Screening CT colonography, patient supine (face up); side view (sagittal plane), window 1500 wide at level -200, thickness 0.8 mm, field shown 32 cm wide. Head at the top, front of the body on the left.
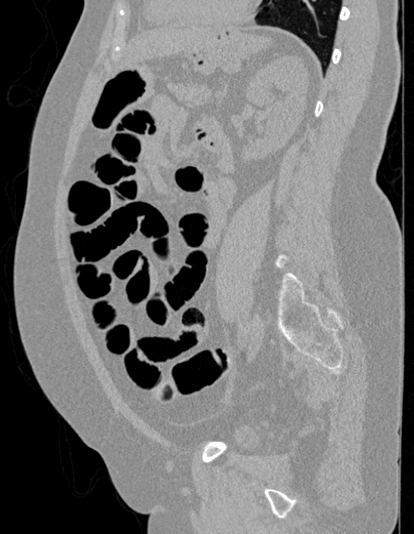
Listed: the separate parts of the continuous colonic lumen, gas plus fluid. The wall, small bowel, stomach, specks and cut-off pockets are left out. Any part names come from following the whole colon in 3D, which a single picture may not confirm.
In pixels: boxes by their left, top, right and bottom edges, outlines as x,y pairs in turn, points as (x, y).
The plane lies 5 cm left of the midline. Colon lumen: 2 pieces.
1. Transverse colon: (l=68, t=181, r=109, b=224); 2.6 cm wide; no fluid.
2. Sigmoid colon: outline (217,350,220,350,225,356,226,363,219,375,211,383,203,385,199,390,186,394,181,393,172,373,173,368,177,364,188,361,204,351,208,351,215,363,222,368,222,361); 2.4 cm wide; gas-filled, no fluid.